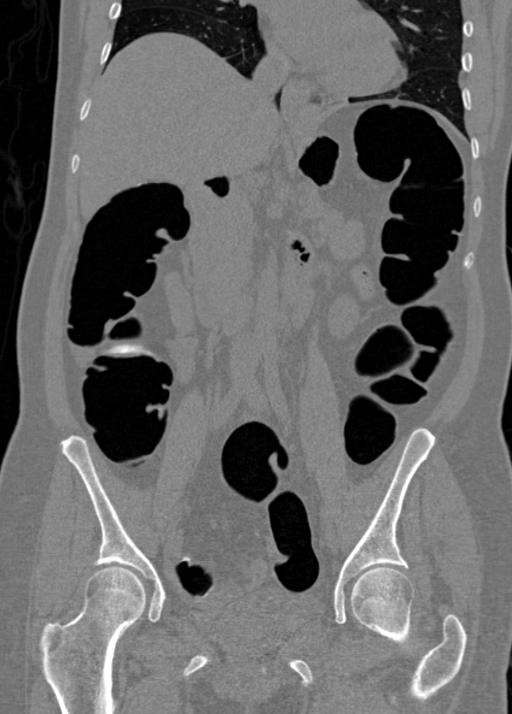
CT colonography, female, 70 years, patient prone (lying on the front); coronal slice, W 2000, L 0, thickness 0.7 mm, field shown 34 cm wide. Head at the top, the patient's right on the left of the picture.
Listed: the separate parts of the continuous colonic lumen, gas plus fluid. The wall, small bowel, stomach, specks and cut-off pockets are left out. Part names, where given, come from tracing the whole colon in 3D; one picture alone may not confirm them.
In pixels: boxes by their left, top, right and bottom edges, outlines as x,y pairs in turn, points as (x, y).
11 separate pieces of colon lumen.
1. Transverse colon running into the right colic (hepatic) flexure, on the patient's right: outline (151,183,166,183,179,189,188,214,188,228,179,239,164,227,154,231,156,237,166,242,159,252,151,254,153,258,145,259,147,264,155,265,150,286,140,295,124,290,122,295,130,297,133,306,121,316,105,321,99,341,81,345,71,339,68,330,74,328,69,322,73,279,87,225,114,196); 4.5 cm wide; gas-filled, no fluid.
2. Ascending colon, on the patient's right: (l=83, t=356, r=171, b=461); 4.0 cm wide; gas-filled; some tagged residue lies along the wall.
3. Transverse colon, on the patient's right: (l=110, t=319, r=139, b=337); 1.1 cm wide; gas-filled, no fluid.
4. Cecum, on the patient's right: outline (181,562,186,562,186,565,188,567,200,567,203,573,208,576,210,584,203,593,202,590,198,593,193,594,184,587,177,571,177,567); 1.6 cm wide; gas, with bright residue at its wall.
5. Sigmoid colon, near the midline: (l=222, t=423, r=287, b=500); 3.0 cm wide; gas-filled, no fluid.
6. Sigmoid colon, near the midline: (l=269, t=492, r=318, b=591); 2.4 cm wide; no fluid.
7. Sigmoid-descending junction, on the patient's left: (l=345, t=397, r=394, b=464); 3.2 cm wide; no fluid.
8. Descending colon running into the splenic flexure, on the patient's left: outline (381,105,391,110,402,106,427,113,444,132,461,164,461,174,454,181,462,182,462,224,459,230,450,231,457,237,455,246,446,250,445,263,432,273,432,286,402,304,387,295,380,269,386,256,411,259,406,253,385,252,382,234,389,219,405,219,402,213,390,209,390,200,412,161,406,157,392,180,372,177,358,162,354,133,362,114); 4.1 cm wide; gas only.
9. Descending colon, on the patient's left: (l=356, t=325, r=410, b=375); 2.7 cm wide; a trace of fluid.
10. Transverse colon, on the patient's left: (l=371, t=374, r=425, b=402); 1.8 cm wide; gas only.
11. Transverse colon, on the patient's left: outline (411,307,437,308,451,335,438,354,438,359,425,381,415,377,412,368,421,357,421,352,435,353,437,348,417,342,403,324,402,314); 2.3 cm wide; no fluid.